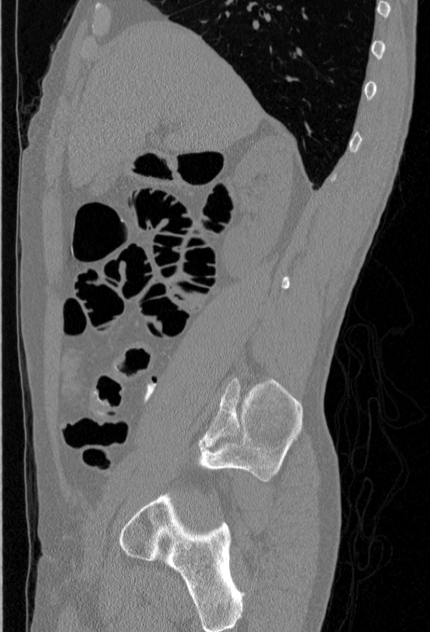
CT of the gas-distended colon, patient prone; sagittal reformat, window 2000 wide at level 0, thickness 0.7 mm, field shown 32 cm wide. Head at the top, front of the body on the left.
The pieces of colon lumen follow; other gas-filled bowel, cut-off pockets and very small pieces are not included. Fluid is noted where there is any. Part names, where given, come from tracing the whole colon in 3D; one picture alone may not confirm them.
Pixels: a box is [left, top, right, bottom], an outline [x, y, x, y, ...], a point [x, y].
The plane lies 5 cm right of the midline. One piece of colon lumen.
1. Transverse colon: [73, 203, 124, 260]; 3.5 cm wide.